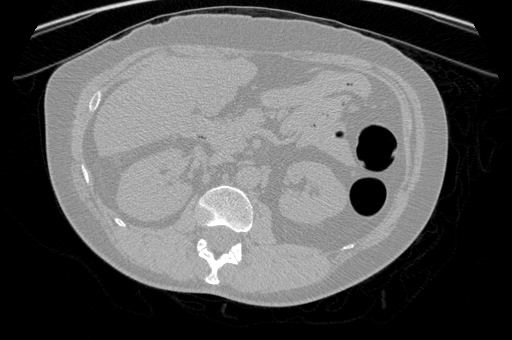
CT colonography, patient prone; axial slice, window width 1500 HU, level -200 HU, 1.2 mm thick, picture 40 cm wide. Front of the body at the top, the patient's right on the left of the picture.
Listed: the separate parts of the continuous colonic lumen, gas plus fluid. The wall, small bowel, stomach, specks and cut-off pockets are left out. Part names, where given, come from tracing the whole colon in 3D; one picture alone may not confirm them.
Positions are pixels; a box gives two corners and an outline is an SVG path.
The slice lies about 10 cm above the top of the iliac crests. 2 separate pieces of colon lumen.
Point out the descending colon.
On the patient's left, x1=350 y1=178 x2=385 y2=215, 2.7 cm wide, gas-filled, no fluid.
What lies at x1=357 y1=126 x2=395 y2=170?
Transverse colon, 2.7 cm wide, gas-filled, no fluid.